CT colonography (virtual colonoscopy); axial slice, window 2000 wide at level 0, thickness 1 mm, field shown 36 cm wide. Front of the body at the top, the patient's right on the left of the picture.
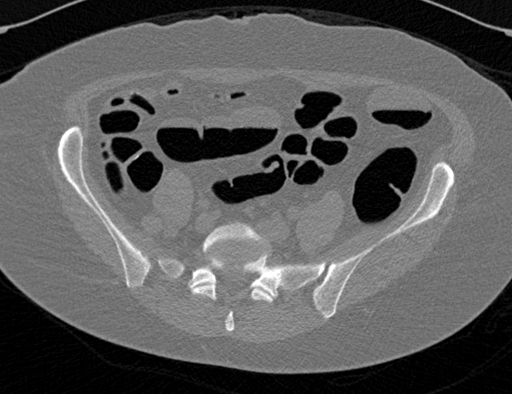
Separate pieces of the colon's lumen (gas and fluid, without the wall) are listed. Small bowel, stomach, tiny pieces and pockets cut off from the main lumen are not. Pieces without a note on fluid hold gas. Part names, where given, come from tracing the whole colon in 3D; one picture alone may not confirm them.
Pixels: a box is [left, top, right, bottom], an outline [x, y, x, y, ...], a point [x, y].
Patient prone (lying on the front): fluid settles along the anterior wall.
The slice lies about 3 cm below the top of the iliac crests. Colon lumen: 4 pieces.
1. Cecum, on the patient's right: [106, 163, 121, 190]; 0.8 cm wide.
2. Sigmoid colon, on the patient's right: [157, 111, 279, 161]; 3.1 cm wide; 35% of it is fluid, untagged (20 HU), fluid at [158, 111, 279, 136].
3. Junction of the sigmoid and descending colon, on the patient's left: [353, 148, 415, 221]; 2.9 cm wide.
4. Sigmoid colon, on the patient's left: [372, 85, 430, 128]; 2.9 cm wide; 65% of it is fluid, untagged (30 HU), up to 20 mm deep, fluid at [372, 85, 430, 113].